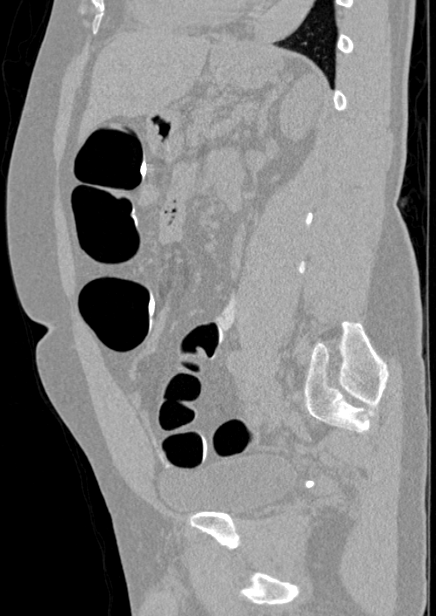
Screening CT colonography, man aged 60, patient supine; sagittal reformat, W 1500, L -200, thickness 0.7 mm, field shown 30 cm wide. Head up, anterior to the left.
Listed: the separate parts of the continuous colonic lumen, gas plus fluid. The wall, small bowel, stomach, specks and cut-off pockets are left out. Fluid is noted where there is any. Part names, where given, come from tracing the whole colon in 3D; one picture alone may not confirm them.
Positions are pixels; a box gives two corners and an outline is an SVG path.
The plane lies 4 cm left of the midline. Colon lumen: 7 pieces.
| Part | Place | Width | Content |
| --- | --- | --- | --- |
| transverse colon | x1=72 y1=185 x2=138 y2=262 | 3.8 cm | gas-filled; some tagged residue lies along the wall |
| transverse colon | x1=75 y1=129 x2=145 y2=189 | 3.8 cm | a little fluid, tagged (2480 HU), up to 4 mm deep, fluid at x1=140 y1=159 x2=145 y2=175 |
| transverse colon | x1=79 y1=278 x2=154 y2=350 | 4.4 cm | 5% of it is fluid, tagged bright, near 1080 HU, up to 5 mm deep, fluid at x1=148 y1=295 x2=154 y2=328 |
| sigmoid colon | x1=159 y1=374 x2=199 y2=429 | 1.7 cm | gas |
| sigmoid colon | x1=163 y1=432 x2=206 y2=466 | 2.3 cm | fluid fills about 10%, tagged bright, near 740 HU, up to 5 mm deep, fluid at x1=200 y1=437 x2=206 y2=457 |
| sigmoid colon | outline M211 323H214L217 327L224 326L225 329L221 342L216 344L213 353L210 356L207 354L206 350L198 344L194 348V352H189L188 350H184L182 348L184 338L192 330L197 327L208 326Z | 1.6 cm | about 10% fluid, tagged (390 HU), up to 7 mm deep, fluid at x1=216 y1=326 x2=225 y2=341 |
| sigmoid colon near the rectum | x1=214 y1=420 x2=248 y2=455 | 2.1 cm | gas |